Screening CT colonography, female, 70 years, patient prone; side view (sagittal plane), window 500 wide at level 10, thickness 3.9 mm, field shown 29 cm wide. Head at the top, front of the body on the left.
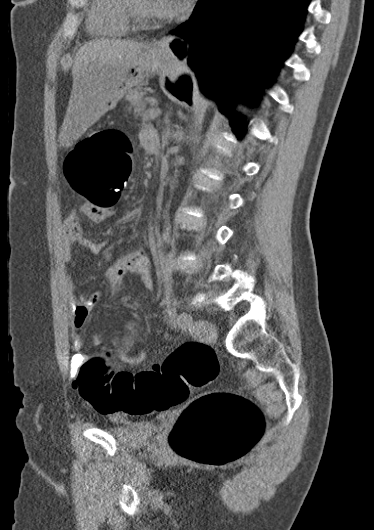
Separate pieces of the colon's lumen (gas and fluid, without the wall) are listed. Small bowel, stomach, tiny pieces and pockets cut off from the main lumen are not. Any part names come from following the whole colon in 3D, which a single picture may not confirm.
In pixels: boxes by their left, top, right and bottom edges, outlines as x,y pairs in turn, points as (x, y).
The plane lies 3 cm left of the midline. The open lumen of the colon shows in 3 places.
Transverse colon at (l=64, t=130, r=130, b=206): 3.7 cm wide, no fluid. Sigmoid colon at outline (188,343,210,348,218,369,213,378,200,385,192,384,177,370,176,375,188,392,177,403,144,412,123,408,102,412,80,392,77,380,89,361,97,359,104,365,101,378,108,380,101,386,108,386,109,396,113,394,113,381,121,372,130,374,134,392,137,374,157,374,153,367,157,365,159,375,163,376,162,367,167,359): 2.8 cm wide, gas, with bright residue at its wall. Rectum at (l=170, t=394, r=262, b=464): 5.2 cm wide, no fluid.